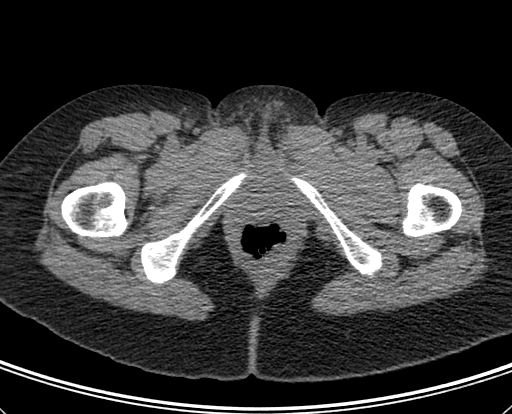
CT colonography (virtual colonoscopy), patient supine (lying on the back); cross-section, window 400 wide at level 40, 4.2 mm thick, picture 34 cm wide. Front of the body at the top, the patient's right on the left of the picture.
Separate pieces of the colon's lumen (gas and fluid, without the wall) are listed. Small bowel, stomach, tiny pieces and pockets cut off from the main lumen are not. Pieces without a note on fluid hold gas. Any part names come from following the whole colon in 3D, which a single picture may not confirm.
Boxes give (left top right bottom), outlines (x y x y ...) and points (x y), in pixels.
Level: about 19 cm below the iliac crests. Colon lumen: one piece.
1. Rectum, near the midline: outline (248 229 251 229 253 234 256 234 261 238 267 237 273 231 275 232 274 234 276 237 283 237 274 239 270 242 268 246 264 243 260 243 255 249 255 251 253 249 247 249 247 246 244 244 244 239 246 236 245 234); 1.0 cm wide.